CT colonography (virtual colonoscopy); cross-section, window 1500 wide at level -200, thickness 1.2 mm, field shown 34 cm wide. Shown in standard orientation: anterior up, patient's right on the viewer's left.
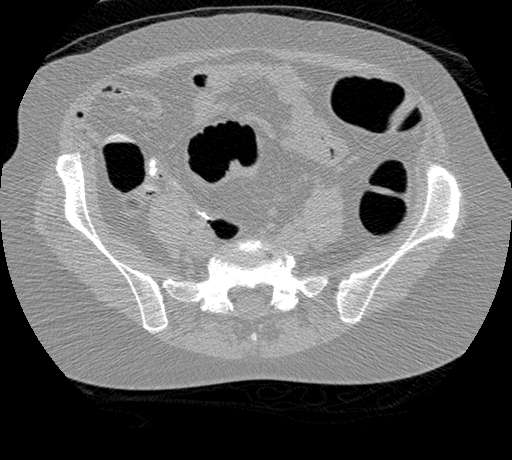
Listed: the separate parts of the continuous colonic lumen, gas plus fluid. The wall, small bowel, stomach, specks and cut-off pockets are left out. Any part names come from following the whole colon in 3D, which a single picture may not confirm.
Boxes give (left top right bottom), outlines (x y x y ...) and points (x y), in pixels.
The fluid lies against the anterior wall of the bowel, so the patient is prone.
Level: about 3 cm below the iliac crests. Colon lumen: 6 pieces.
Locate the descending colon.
On the patient's left, (360 192 405 234), 2.4 cm wide, no fluid; on the patient's left, (370 161 405 191), 1.7 cm wide, gas-filled, no fluid.
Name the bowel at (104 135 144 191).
Cecum, 2.3 cm wide, about 10% fluid, tagged (290 HU), up to 7 mm deep, fluid at (105 135 133 145).
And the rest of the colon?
Sigmoid colon, near the midline, (188 121 256 181), 2.6 cm wide, gas only.
Sigmoid-descending junction, on the patient's left, (332 77 403 132), 3.1 cm wide, filled with gas.
Sigmoid-descending junction, on the patient's left, (401 109 419 129), 0.6 cm wide, filled with gas.
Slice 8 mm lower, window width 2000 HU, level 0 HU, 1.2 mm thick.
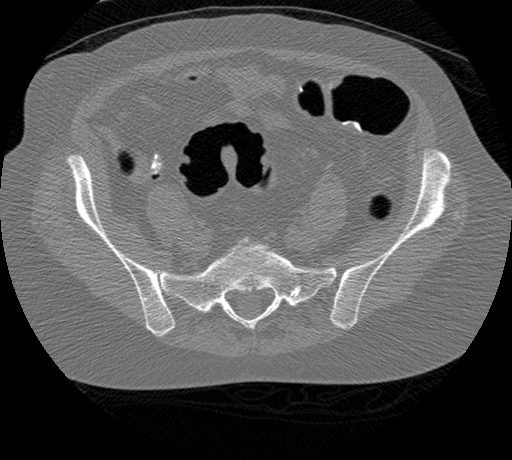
Colon lumen: 4 pieces.
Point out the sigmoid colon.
Near the midline, outline (225 123 242 123 251 133 259 134 264 149 259 156 262 178 250 186 237 179 238 154 228 142 219 151 219 159 227 174 226 182 212 193 196 194 187 186 188 179 180 170 182 164 191 163 184 150 195 133), 2.4 cm wide, filled with gas; sigmoid colon near the descending colon, on the patient's left, (299 82 323 115), 1.4 cm wide, gas only.
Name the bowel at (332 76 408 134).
Sigmoid-descending junction, 3.4 cm wide, gas, with bright residue at its wall.
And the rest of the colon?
Descending colon, on the patient's left, (372 196 389 217), 0.8 cm wide, gas only.
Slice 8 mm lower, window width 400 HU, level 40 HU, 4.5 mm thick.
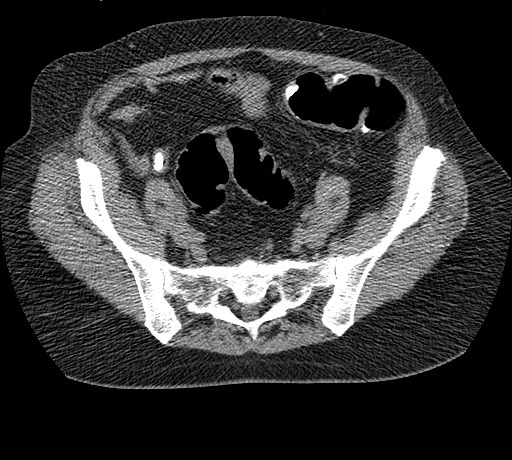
The open lumen of the colon shows in 4 places.
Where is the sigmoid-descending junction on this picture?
Sigmoid colon near the descending colon, on the patient's left, outline (308 74 322 81 324 96 329 103 335 88 347 83 351 78 365 76 372 79 372 89 350 126 338 124 332 118 327 122 303 118 295 112 290 98 300 89 298 80), 2.1 cm wide, gas, with bright residue at its wall; on the patient's left, outline (383 81 390 86 391 90 395 94 395 111 391 114 392 116 390 120 388 119 382 125 368 125 370 119 373 116 379 95 381 94), 1.3 cm wide, filled with gas.
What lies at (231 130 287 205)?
Sigmoid colon, 1.8 cm wide, gas-filled, no fluid.
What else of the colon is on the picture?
Sigmoid colon, on the patient's right, outline (201 136 211 138 214 150 222 160 226 171 225 181 218 180 212 185 213 191 221 197 212 207 190 197 177 175 182 167 180 161 182 155 189 153 190 143), 2.6 cm wide, gas only.